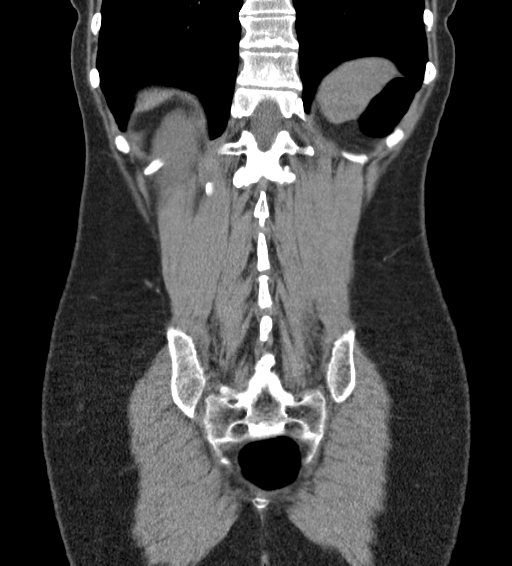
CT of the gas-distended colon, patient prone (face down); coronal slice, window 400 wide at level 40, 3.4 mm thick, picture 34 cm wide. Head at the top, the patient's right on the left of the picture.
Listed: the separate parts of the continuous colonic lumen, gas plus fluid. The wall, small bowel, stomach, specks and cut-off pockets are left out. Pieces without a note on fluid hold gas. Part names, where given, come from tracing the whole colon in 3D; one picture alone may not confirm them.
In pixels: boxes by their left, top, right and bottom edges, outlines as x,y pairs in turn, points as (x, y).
Colon lumen: 2 pieces.
Rectum, near the midline, at (l=243, t=440, r=297, b=485): 2.9 cm wide. Descending colon near the left colic (splenic) flexure, on the patient's left, at outline (398,81,406,85,410,95,404,111,387,130,383,132,370,131,364,120,372,103,392,83): 2.0 cm wide.